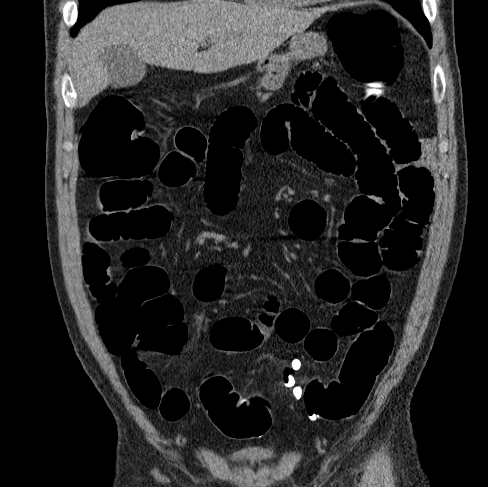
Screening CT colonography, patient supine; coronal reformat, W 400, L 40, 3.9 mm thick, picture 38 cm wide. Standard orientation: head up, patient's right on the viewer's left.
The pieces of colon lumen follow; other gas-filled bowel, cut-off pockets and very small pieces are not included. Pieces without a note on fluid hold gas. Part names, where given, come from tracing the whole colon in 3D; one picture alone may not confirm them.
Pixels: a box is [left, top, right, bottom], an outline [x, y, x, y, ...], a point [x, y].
Colon lumen: 7 pieces.
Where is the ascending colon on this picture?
On the patient's right, [128, 253, 142, 260], 0.6 cm wide.
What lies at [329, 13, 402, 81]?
Transverse colon near the left colic (splenic) flexure, 4.2 cm wide.
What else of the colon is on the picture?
Transverse colon, on the patient's right, [80, 96, 157, 176], 4.0 cm wide.
Upper cecum or lowest ascending colon, on the patient's right, outline [143, 267, 160, 269, 166, 276, 167, 288, 141, 299, 136, 311, 167, 295, 180, 305, 181, 319, 160, 327, 184, 326, 184, 338, 174, 352, 167, 353, 144, 342, 145, 337, 139, 337, 139, 330, 122, 352, 112, 352, 101, 333, 100, 325, 107, 321, 98, 320, 99, 309, 116, 304, 127, 274], 2.6 cm wide.
Sigmoid colon, near the midline, outline [215, 378, 221, 378, 230, 387, 221, 396, 223, 399, 233, 394, 237, 396, 232, 407, 234, 410, 242, 405, 246, 409, 256, 401, 266, 410, 270, 423, 262, 433, 232, 436, 218, 426, 209, 412, 214, 404, 206, 406, 201, 397, 202, 386], 2.3 cm wide.
Sigmoid colon, on the patient's left, [285, 375, 297, 384], 0.7 cm wide, fluid fills about 80%, tagged (870 HU), fluid at [285, 377, 297, 384].
Sigmoid colon near the descending colon, on the patient's left, outline [380, 324, 390, 331, 390, 350, 355, 412, 325, 416, 313, 410, 310, 414, 306, 405, 309, 385, 319, 384, 326, 391, 332, 383, 341, 386, 341, 371, 352, 346, 361, 335, 375, 331], 2.8 cm wide.